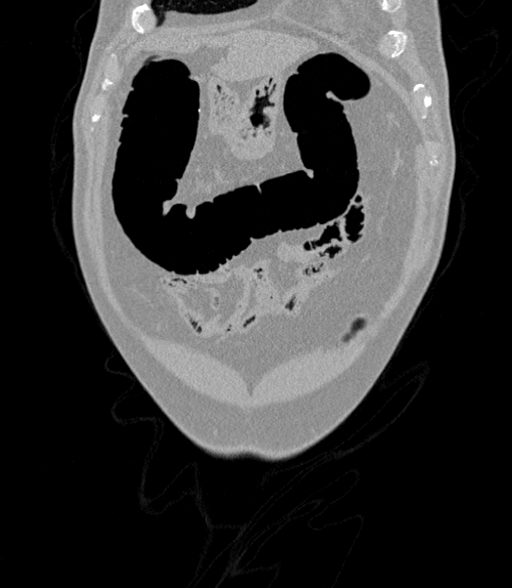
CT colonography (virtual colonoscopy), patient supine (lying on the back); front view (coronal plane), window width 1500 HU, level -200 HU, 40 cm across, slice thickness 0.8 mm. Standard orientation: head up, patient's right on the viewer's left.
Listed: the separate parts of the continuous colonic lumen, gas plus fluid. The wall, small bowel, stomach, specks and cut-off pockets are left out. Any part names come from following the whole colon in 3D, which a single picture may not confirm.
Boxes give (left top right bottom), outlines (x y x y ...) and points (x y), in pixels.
The open lumen of the colon shows in one place.
| Part | Side | Place | Width | Content |
| --- | --- | --- | --- | --- |
| transverse colon near the hepatic flexure | across the midline | outline (329 53 351 62 369 83 357 98 342 99 330 89 324 94 342 106 354 143 358 176 345 209 322 223 251 236 245 248 207 273 197 268 193 274 176 273 136 247 115 211 113 178 121 124 129 116 123 109 140 70 151 61 178 60 198 86 192 149 174 179 174 195 161 203 163 216 181 204 192 219 197 206 236 188 254 185 261 194 260 184 269 179 297 171 314 177 285 114 284 94 303 62) | 5.5 cm | filled with gas |